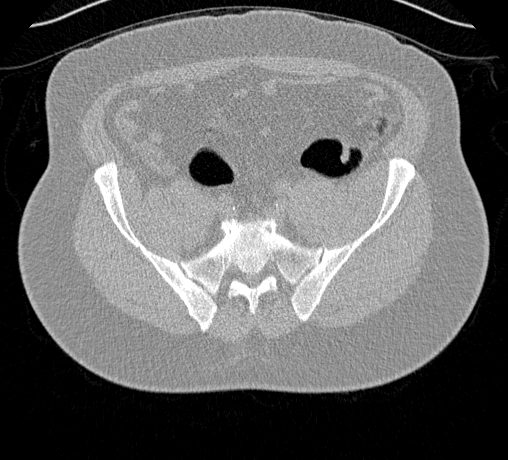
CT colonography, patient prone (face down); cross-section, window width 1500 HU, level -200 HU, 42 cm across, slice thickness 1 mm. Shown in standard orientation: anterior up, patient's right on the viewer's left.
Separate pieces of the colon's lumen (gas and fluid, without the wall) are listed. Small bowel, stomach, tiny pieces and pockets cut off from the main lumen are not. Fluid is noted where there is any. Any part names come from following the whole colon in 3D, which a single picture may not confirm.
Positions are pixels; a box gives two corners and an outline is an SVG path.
Height: about 5 cm below the iliac crests. 2 separate pieces of colon lumen.
1. Sigmoid colon, on the patient's right: x1=190 y1=151 x2=233 y2=185; 2.5 cm wide.
2. Sigmoid colon, on the patient's left: outline M319 140H333L339 143L341 146L339 159L344 165L350 160L351 150L358 151L360 158L357 160V164L349 172L335 176L320 172L313 167L304 166L301 162L303 153Z; 2.6 cm wide.
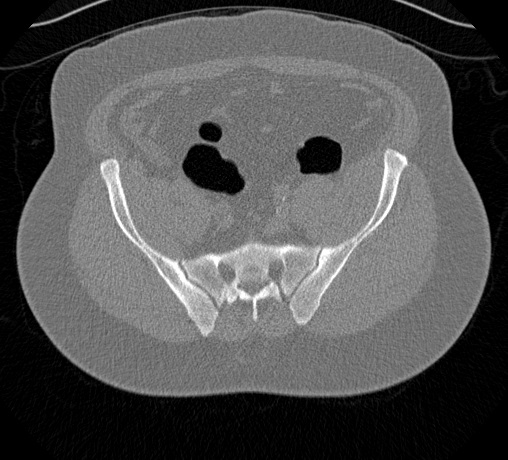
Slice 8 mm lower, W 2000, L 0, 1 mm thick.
3 separate pieces of colon lumen.
1. Sigmoid colon, on the patient's right: outline M196 145L211 146L218 152L222 160L233 164L239 177L243 180L242 188L234 193H229L225 190L202 187L195 183L185 173L183 164L190 149Z; 3.0 cm wide.
2. Sigmoid colon, on the patient's right: x1=199 y1=123 x2=221 y2=141; 1.3 cm wide.
3. Sigmoid colon, on the patient's left: x1=297 y1=137 x2=340 y2=173; 2.9 cm wide.
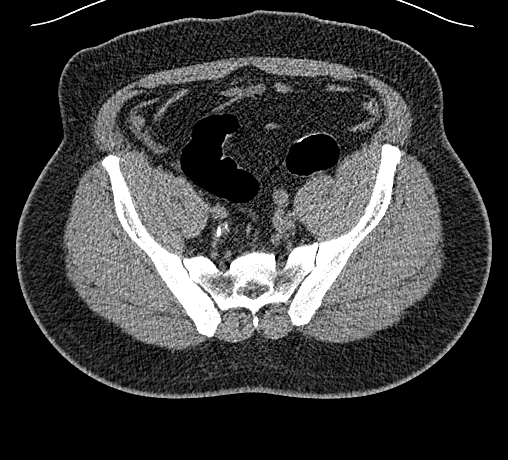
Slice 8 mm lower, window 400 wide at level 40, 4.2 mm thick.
2 separate pieces of colon lumen.
1. Sigmoid colon, on the patient's right: outline M212 117H224L232 122L230 130L223 133L219 143L218 159L221 162L228 158L236 170L250 176L254 191L249 197L231 200L217 194L197 183L182 166L186 147L195 141L196 125Z; 3.0 cm wide.
2. Sigmoid colon, on the patient's left: x1=287 y1=135 x2=337 y2=173; 2.6 cm wide.